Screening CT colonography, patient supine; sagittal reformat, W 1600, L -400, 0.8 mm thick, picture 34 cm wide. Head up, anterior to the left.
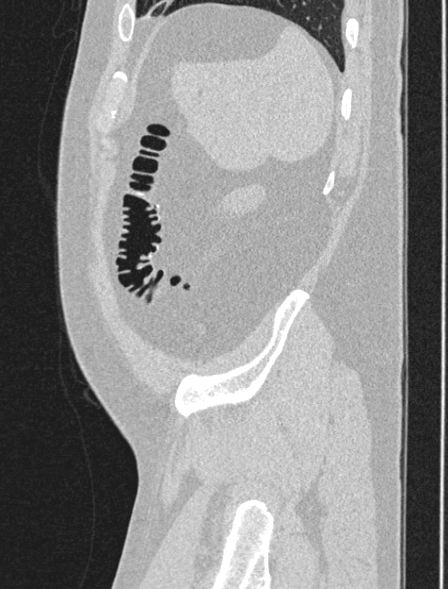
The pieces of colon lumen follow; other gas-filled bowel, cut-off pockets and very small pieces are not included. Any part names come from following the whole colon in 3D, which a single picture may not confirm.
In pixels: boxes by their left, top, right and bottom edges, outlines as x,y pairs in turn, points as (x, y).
The plane lies 11 cm left of the midline. 6 separate pieces of colon lumen.
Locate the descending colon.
Outline (126,195,148,203,144,210,153,209,155,213,147,216,156,217,150,224,160,225,154,233,160,241,150,242,155,250,141,253,138,258,148,261,135,265,137,270,146,266,151,270,141,285,132,290,133,283,125,286,119,280,119,274,131,270,118,270,116,262,118,257,127,258,121,252,127,250,119,246,120,241,127,240,122,235,130,231,123,226,131,224,124,219,129,217,124,212,131,208,123,205), 1.9 cm wide, gas-filled; some tagged residue lies along the wall; (l=130, t=173, r=152, b=189), 0.7 cm wide, gas only; (l=133, t=156, r=156, b=172), 1.0 cm wide, gas-filled, no fluid; descending colon near the sigmoid colon, (l=138, t=270, r=162, b=296), 0.4 cm wide, filled with gas; (l=141, t=136, r=165, b=149), 0.9 cm wide, gas-filled, no fluid; (l=147, t=124, r=168, b=135), 0.8 cm wide, gas-filled, no fluid.